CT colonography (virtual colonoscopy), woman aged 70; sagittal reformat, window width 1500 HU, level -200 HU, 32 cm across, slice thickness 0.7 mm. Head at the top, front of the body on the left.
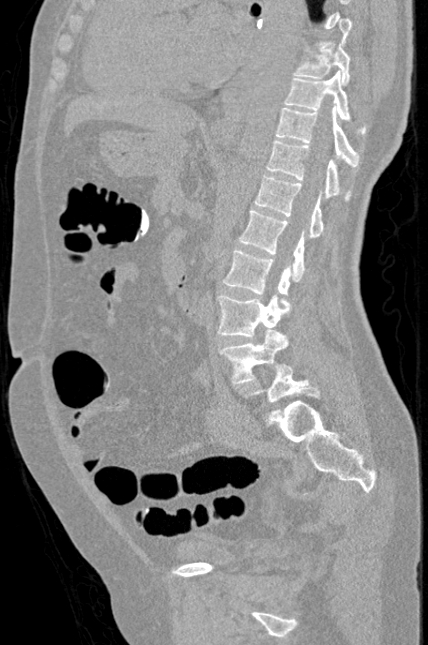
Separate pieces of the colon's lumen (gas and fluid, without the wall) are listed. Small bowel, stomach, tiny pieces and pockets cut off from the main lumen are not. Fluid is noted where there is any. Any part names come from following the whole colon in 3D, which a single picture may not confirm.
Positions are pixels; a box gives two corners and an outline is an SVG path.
Position: supine (face up), as the fluid layers on the back side.
The plane lies in the midline. The open lumen of the colon shows in 9 places.
| Part | Place | Width | Content |
| --- | --- | --- | --- |
| transverse colon | x1=53 y1=351 x2=104 y2=407 | 3.6 cm | gas |
| transverse colon | outline M88 183L95 186L98 195L102 189L106 191V203L110 192H114L116 206L121 203V198L123 204H132L144 210L148 220L145 233L136 240L102 243L98 235L107 230L103 223L100 222L96 230L89 222L78 223V228H63L60 219L68 207L70 191L75 189L81 192Z | 2.8 cm | about 5% fluid, tagged bright, near 850 HU, up to 11 mm deep, fluid at x1=134 y1=210 x2=148 y2=239 |
| transverse colon | x1=65 y1=234 x2=90 y2=251 | 1.3 cm | gas |
| sigmoid colon | x1=95 y1=467 x2=136 y2=504 | 2.5 cm | gas |
| sigmoid colon | x1=141 y1=474 x2=177 y2=498 | 1.8 cm | gas |
| sigmoid colon | x1=144 y1=508 x2=190 y2=536 | 1.9 cm | gas |
| sigmoid colon | x1=183 y1=456 x2=258 y2=493 | 2.4 cm | gas |
| sigmoid colon | x1=194 y1=505 x2=207 y2=525 | 0.9 cm | gas |
| sigmoid colon | x1=214 y1=496 x2=243 y2=518 | 1.3 cm | gas |